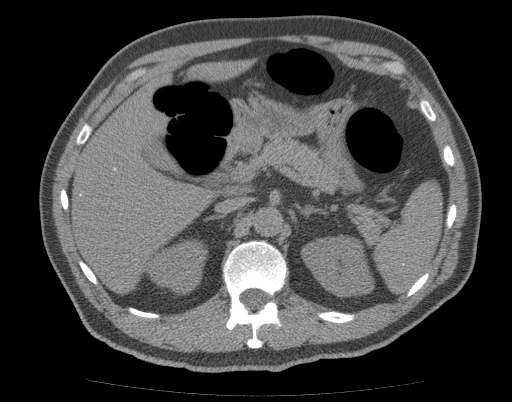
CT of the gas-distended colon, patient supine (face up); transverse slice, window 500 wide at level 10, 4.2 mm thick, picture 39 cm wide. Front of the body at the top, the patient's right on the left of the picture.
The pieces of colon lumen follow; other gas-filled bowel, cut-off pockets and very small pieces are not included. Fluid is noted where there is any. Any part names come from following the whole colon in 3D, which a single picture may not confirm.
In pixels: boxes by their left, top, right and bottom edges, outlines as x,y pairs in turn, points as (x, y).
Height: about 13 cm above the top of the iliac crests. Colon lumen: 3 pieces.
1. Right colic (hepatic) flexure, on the patient's right: (l=157, t=86, r=230, b=172); 3.0 cm wide.
2. Transverse colon, on the patient's left: (l=271, t=50, r=329, b=91); 3.0 cm wide.
3. Left colic (splenic) flexure, on the patient's left: (l=348, t=111, r=399, b=169); 3.6 cm wide.